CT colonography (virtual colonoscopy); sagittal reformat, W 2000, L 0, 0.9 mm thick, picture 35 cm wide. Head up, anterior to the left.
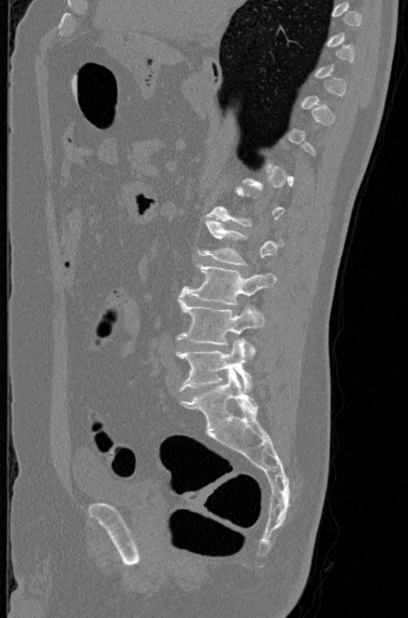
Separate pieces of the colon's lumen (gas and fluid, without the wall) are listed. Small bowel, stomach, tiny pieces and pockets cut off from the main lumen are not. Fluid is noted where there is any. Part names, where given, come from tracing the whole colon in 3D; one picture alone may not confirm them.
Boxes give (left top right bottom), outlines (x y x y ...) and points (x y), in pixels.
Position: prone, as the fluid layers on the anterior side.
The plane lies 3 cm left of the midline. The open lumen of the colon shows in 7 places.
1. Colon: (72 63 116 127); 3.6 cm wide; fluid fills about 5%, contrast-tagged, about 390 HU, up to 6 mm deep, fluid at (72 77 78 97).
2. Colon: outline (101 432 104 433 112 443 105 451 98 447 95 438 96 435); 1.2 cm wide.
3. Colon: (98 321 110 336); 1.0 cm wide.
4. Colon: (112 449 134 476); 1.8 cm wide.
5. Colon: outline (175 436 193 439 226 460 231 470 198 489 178 493 171 484 172 473 162 462 160 455 162 443); 3.8 cm wide.
6. Rectum: (170 510 243 556); 3.2 cm wide.
7. Colon: (205 475 260 527); 3.6 cm wide.